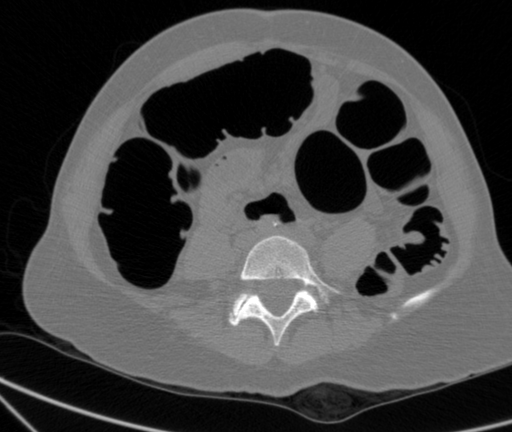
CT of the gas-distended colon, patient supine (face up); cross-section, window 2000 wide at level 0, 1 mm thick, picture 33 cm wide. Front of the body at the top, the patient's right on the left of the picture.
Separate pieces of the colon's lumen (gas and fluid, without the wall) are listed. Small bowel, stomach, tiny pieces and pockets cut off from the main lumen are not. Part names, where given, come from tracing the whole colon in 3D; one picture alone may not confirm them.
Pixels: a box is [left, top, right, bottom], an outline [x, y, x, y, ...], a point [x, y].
The slice lies at the iliac crests. Colon lumen: 10 pieces.
| Part | Side | Place | Width | Content |
| --- | --- | --- | --- | --- |
| ascending colon | on the patient's right | [99, 138, 191, 287] | 4.6 cm | gas-filled, no fluid |
| transverse colon | on the patient's right | outline [273, 49, 301, 56, 309, 64, 310, 101, 296, 118, 287, 118, 290, 126, 285, 132, 271, 135, 264, 125, 259, 136, 246, 137, 233, 135, 223, 127, 220, 131, 224, 137, 217, 137, 210, 151, 191, 157, 148, 131, 142, 108, 156, 92] | 4.6 cm | filled with gas |
| cecum-ascending junction | on the patient's right | [178, 166, 197, 188] | 0.7 cm | gas-filled, no fluid |
| sigmoid colon | on the patient's left | [295, 131, 365, 212] | 4.1 cm | gas only |
| transverse colon | on the patient's left | [337, 81, 404, 148] | 3.1 cm | gas only |
| descending colon | on the patient's left | outline [368, 267, 372, 269, 381, 278, 386, 287, 384, 291, 377, 292, 374, 294, 363, 294, 359, 291, 357, 287, 358, 281] | 1.4 cm | filled with gas |
| sigmoid colon | on the patient's left | [368, 139, 429, 188] | 2.6 cm | gas-filled, no fluid |
| descending colon | on the patient's left | [376, 253, 394, 271] | 0.8 cm | gas only |
| descending colon near the sigmoid colon | on the patient's left | outline [424, 207, 434, 208, 440, 214, 440, 221, 436, 219, 431, 221, 438, 229, 438, 236, 446, 240, 441, 241, 439, 247, 444, 252, 443, 255, 435, 252, 432, 255, 434, 258, 431, 258, 428, 261, 429, 263, 424, 263, 419, 270, 410, 273, 391, 249, 397, 247, 405, 250, 406, 245, 424, 243, 426, 237, 422, 232, 416, 229, 407, 231, 404, 229, 411, 221, 414, 213] | 1.5 cm | gas only |
| sigmoid colon | on the patient's left | [400, 187, 427, 204] | 0.8 cm | no fluid |